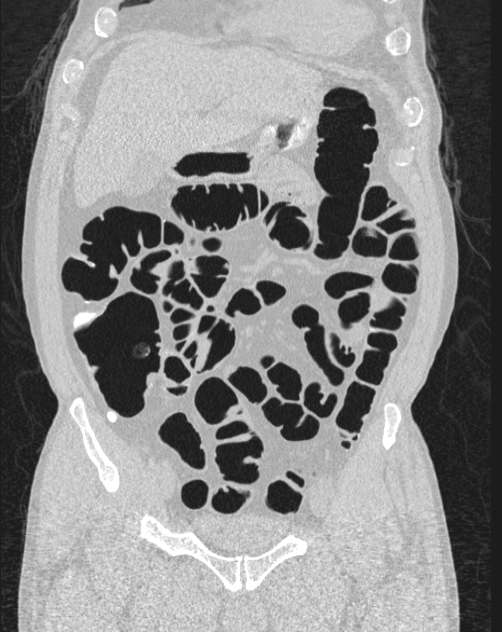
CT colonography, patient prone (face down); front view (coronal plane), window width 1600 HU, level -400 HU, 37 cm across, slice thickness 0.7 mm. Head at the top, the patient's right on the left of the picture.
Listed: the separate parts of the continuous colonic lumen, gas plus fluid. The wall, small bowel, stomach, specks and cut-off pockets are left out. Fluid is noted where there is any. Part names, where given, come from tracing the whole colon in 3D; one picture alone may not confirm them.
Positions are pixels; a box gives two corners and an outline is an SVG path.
The open lumen of the colon shows in 13 places.
1. Transverse colon, on the patient's right: outline M114 207L158 217L159 242L145 246L139 229L136 236L139 249L133 256L122 242L120 248L126 258L123 268L118 273L112 263L108 265V276L117 280L115 287L105 297L86 299L80 292L65 287L63 267L71 258L95 268L96 264L81 250L83 244L93 243L85 240L83 232L90 221L97 217L103 221L105 211Z; 2.6 cm wide.
2. Cecum, on the patient's right: outline M128 292L152 302L158 322L153 332L159 338L154 344L158 347L157 371L145 375L143 406L130 416L109 406L95 378L100 367L90 365L74 334L87 328L113 300Z; 4.9 cm wide; gas-filled; some tagged residue lies along the wall.
3. Cecum near the ascending colon, on the patient's right: x1=74 y1=313 x2=94 y2=327; 0.7 cm wide; fluid-filled, almost no gas, contrast-tagged, about 1220 HU.
4. Transverse colon, on the patient's right: x1=164 y1=222 x2=182 y2=244; 1.2 cm wide.
5. Sigmoid colon, near the midline: x1=195 y1=377 x2=236 y2=423; 2.6 cm wide.
6. Transverse colon, near the midline: x1=203 y1=238 x2=219 y2=250; 0.9 cm wide.
7. Sigmoid colon, near the midline: x1=216 y1=422 x2=247 y2=438; 1.0 cm wide.
8. Sigmoid colon, near the midline: x1=216 y1=437 x2=262 y2=482; 1.9 cm wide.
9. Sigmoid colon, on the patient's left: x1=268 y1=481 x2=301 y2=512; 2.0 cm wide.
10. Sigmoid colon, on the patient's left: x1=287 y1=471 x2=303 y2=485; 0.4 cm wide.
11. Left colic (splenic) flexure running into the transverse colon, on the patient's left: x1=314 y1=87 x2=377 y2=258; 3.5 cm wide.
12. Sigmoid colon, on the patient's left: outline M353 382L369 387L374 391L368 411L360 417L362 423L358 431H350L339 426L336 422L337 416L344 406L348 388Z; 1.9 cm wide.
13. Sigmoid-descending junction, on the patient's left: outline M371 333L391 334L396 341V345L388 353L387 364L382 369V376L377 384L359 378L356 373L364 359L366 351H380L377 346L368 343V336Z; 1.7 cm wide.